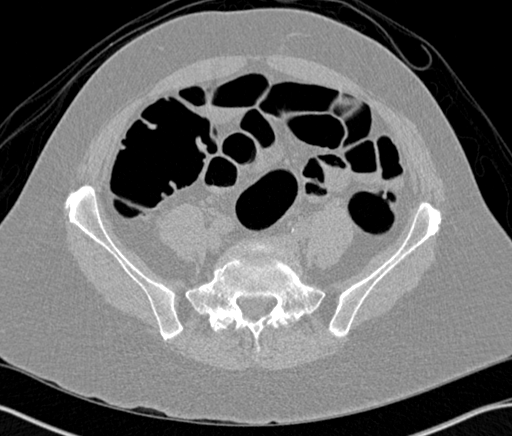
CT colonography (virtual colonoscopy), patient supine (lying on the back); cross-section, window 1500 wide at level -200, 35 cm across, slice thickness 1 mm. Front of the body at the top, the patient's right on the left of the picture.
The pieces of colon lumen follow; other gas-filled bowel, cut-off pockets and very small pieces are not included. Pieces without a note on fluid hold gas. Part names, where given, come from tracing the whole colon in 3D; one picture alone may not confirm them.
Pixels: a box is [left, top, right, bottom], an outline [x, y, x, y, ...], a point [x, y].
Height: about 2 cm below the top of the iliac crests. The open lumen of the colon shows in 4 places.
Ascending colon, on the patient's right, at outline [170, 98, 208, 121, 208, 136, 216, 150, 209, 152, 197, 135, 194, 143, 204, 157, 196, 178, 179, 188, 170, 179, 167, 184, 172, 192, 161, 191, 160, 200, 146, 206, 113, 192, 112, 172, 120, 150, 126, 148, 122, 140, 128, 130, 138, 120, 155, 130, 158, 125, 142, 113, 160, 99]: 3.9 cm wide. Ascending colon, on the patient's right, at [114, 200, 138, 216]: 0.7 cm wide. Sigmoid colon, near the midline, at [236, 170, 296, 229]: 2.9 cm wide. Sigmoid-descending junction, on the patient's left, at [349, 192, 393, 233]: 2.4 cm wide.